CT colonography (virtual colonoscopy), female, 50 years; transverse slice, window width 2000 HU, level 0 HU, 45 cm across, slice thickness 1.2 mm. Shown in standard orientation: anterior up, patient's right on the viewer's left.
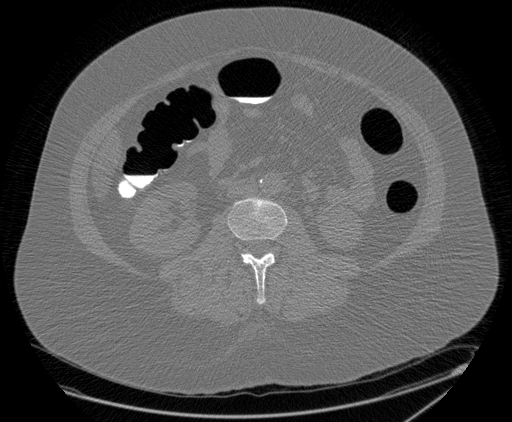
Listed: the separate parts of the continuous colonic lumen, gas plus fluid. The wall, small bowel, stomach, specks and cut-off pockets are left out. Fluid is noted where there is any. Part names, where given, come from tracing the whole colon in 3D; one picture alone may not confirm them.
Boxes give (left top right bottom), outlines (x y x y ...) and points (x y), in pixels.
Patient supine (lying on the back): fluid settles along the back wall.
The slice lies about 4 cm above the top of the iliac crests. The open lumen of the colon shows in 4 places.
1. Transverse colon running into the hepatic flexure, on the patient's right: outline (190 86 210 95 213 122 203 127 193 117 197 133 190 139 170 144 176 152 173 162 168 167 157 168 148 184 137 189 133 196 125 197 123 168 127 151 130 148 138 153 143 150 138 136 145 129 144 118 161 102 169 106 171 102 167 96 171 92 180 88 188 92); 3.3 cm wide; fluid fills about 10%, tagged (1280 HU), up to 23 mm deep, fluid at (124 173 156 198).
2. Transverse colon, near the midline: (218 58 280 103); 3.9 cm wide; 10% of it is fluid, tagged (1240 HU), up to 8 mm deep, fluid at (231 95 270 103).
3. Transverse colon, on the patient's left: (361 109 402 153); 3.2 cm wide.
4. Descending colon, on the patient's left: (387 181 416 212); 2.5 cm wide.
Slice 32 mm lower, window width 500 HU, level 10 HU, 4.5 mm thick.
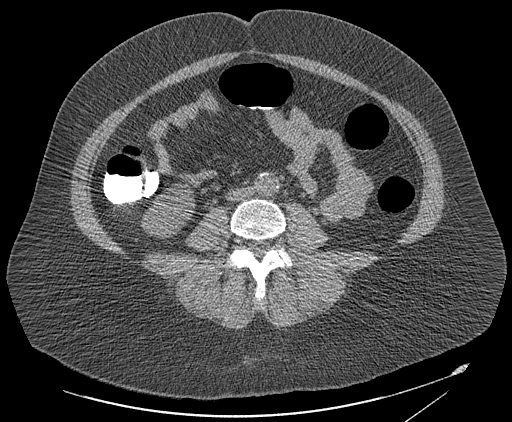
Colon lumen: 4 pieces.
1. Ascending colon near the hepatic flexure, on the patient's right: (107 156 141 202); 2.9 cm wide; fluid fills about 70%, tagged bright, near 1300 HU, up to 27 mm deep, fluid at (107 172 141 202).
2. Transverse colon, near the midline: (220 64 290 105); 3.5 cm wide; gas-filled; some tagged residue lies along the wall.
3. Transverse colon, on the patient's left: (346 105 387 147); 3.2 cm wide.
4. Descending colon, on the patient's left: (379 178 412 210); 2.5 cm wide.
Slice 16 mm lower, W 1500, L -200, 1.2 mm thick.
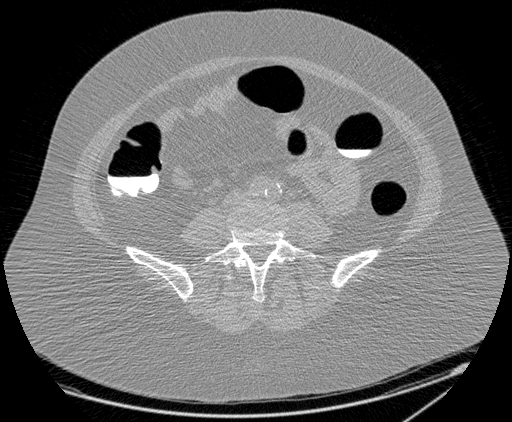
Colon lumen: 4 pieces.
1. Ascending colon near the cecum, on the patient's right: (109 122 160 196); 3.6 cm wide; about 30% fluid, tagged (1110 HU), up to 20 mm deep, fluid at (109 174 152 196).
2. Transverse colon, near the midline: (238 66 303 112); 3.7 cm wide.
3. Transverse colon, on the patient's left: (336 113 381 157); 3.4 cm wide; 15% of it is fluid, contrast-tagged, about 1190 HU, up to 10 mm deep, fluid at (338 147 371 157).
4. Descending colon near the sigmoid colon, on the patient's left: (372 182 405 214); 2.6 cm wide.